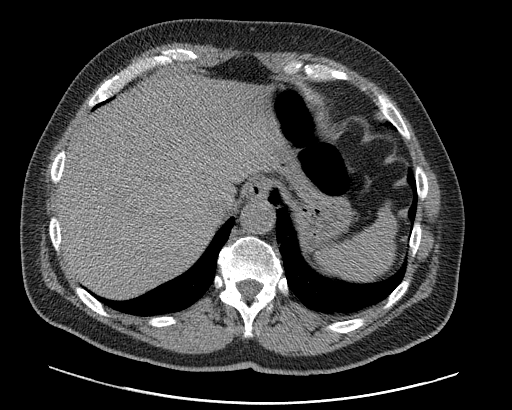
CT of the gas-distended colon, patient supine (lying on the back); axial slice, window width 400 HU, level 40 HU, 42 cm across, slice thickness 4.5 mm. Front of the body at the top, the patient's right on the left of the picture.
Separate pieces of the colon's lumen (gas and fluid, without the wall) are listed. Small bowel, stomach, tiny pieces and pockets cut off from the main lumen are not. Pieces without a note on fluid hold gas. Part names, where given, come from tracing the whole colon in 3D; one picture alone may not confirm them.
Pixels: a box is [left, top, right, bottom], an outline [x, y, x, y, ...], a point [x, y].
The slice lies about 14 cm above the iliac crests. Colon lumen: 2 pieces.
1. Transverse colon near the left colic (splenic) flexure, on the patient's left: [279, 95, 308, 138]; 1.9 cm wide.
2. Left colic (splenic) flexure, on the patient's left: [303, 146, 343, 191]; 2.8 cm wide.